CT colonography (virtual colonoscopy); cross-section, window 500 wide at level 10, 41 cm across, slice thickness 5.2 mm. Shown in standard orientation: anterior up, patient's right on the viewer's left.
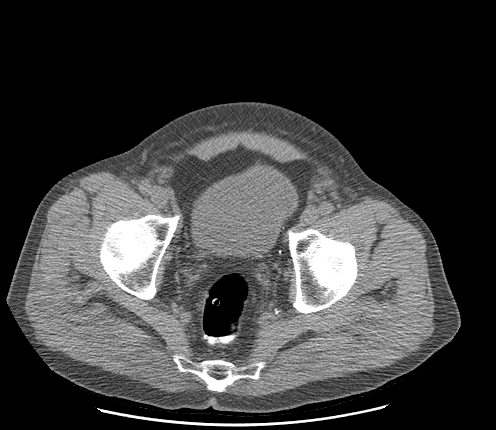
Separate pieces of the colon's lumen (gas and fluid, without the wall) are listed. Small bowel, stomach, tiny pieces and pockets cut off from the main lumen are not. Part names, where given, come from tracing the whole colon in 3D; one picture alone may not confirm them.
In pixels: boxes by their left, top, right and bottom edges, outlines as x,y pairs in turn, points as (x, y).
Position: supine (lying on the back), as the fluid layers on the back side.
Height: about 12 cm below the iliac crests. Colon lumen: one piece.
1. Rectum: outline (231,276,238,278,244,285,243,297,239,307,235,308,235,306,230,305,224,311,226,312,223,318,226,330,223,332,226,336,232,336,226,341,215,340,211,342,206,337,207,332,204,324,205,308,210,304,207,300,211,297,211,292,218,283); 2.3 cm wide; 10% of it is fluid, tagged bright, near 550 HU, up to 7 mm deep, fluid at (l=206, t=334, r=232, b=342).
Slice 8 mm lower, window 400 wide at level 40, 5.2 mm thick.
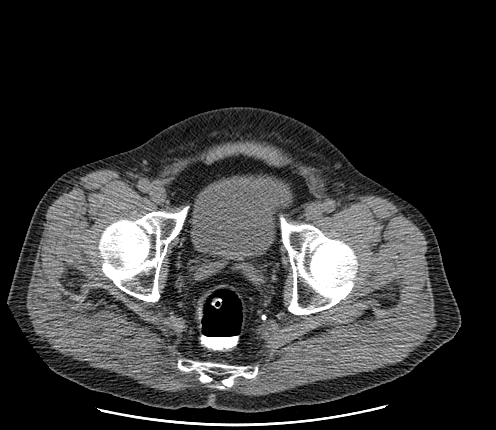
The open lumen of the colon shows in one place.
1. Rectum: (l=202, t=292, r=241, b=348); 2.9 cm wide; about 30% fluid, tagged bright, near 800 HU, up to 13 mm deep, fluid at (l=202, t=333, r=237, b=348).
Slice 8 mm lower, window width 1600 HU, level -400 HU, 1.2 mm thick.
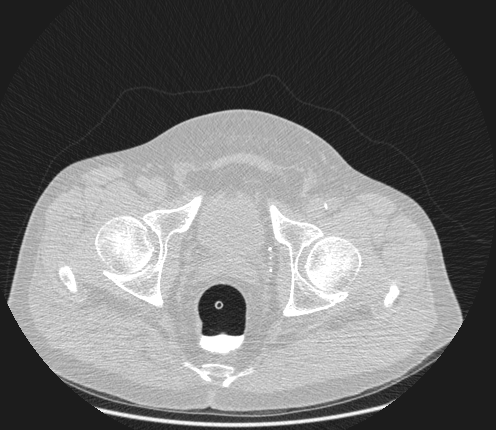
The open lumen of the colon shows in one place.
1. Rectum: (l=199, t=285, r=245, b=352); 3.7 cm wide; 25% of it is fluid, contrast-tagged, about 820 HU, up to 17 mm deep, fluid at (l=201, t=332, r=244, b=352).